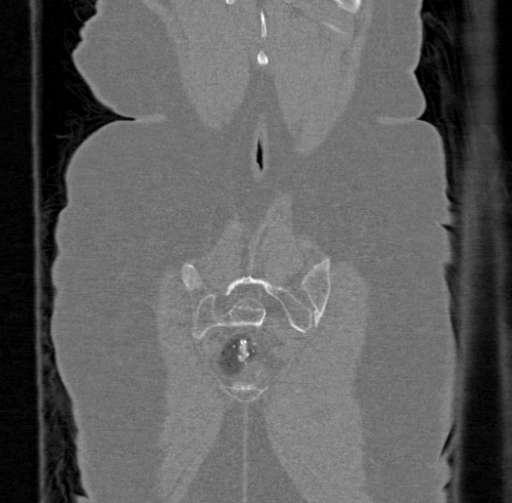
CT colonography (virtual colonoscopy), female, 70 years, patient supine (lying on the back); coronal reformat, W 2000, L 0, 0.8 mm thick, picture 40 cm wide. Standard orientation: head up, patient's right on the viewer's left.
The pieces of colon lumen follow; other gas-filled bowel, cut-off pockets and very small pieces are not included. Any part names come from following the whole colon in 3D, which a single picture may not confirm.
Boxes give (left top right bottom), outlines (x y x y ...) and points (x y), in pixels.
One piece of colon lumen.
1. Loop of colon, near the midline: (215 341 255 366); 1.9 cm wide; part gas, part fluid.